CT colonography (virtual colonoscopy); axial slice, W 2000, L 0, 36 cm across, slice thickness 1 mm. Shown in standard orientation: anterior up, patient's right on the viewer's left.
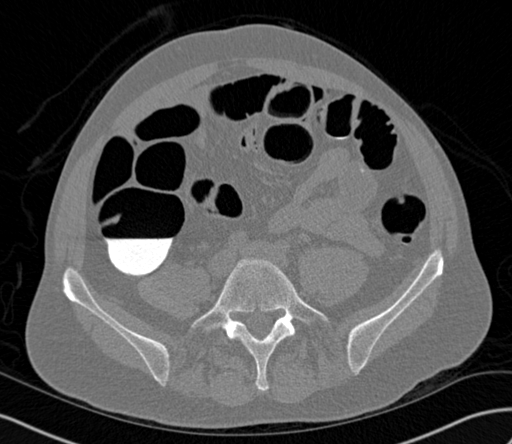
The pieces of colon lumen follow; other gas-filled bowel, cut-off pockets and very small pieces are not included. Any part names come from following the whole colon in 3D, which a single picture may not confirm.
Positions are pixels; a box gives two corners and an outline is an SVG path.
The fluid lies against the posterior wall of the bowel, so the patient is supine (face up).
Height: about 2 cm below the top of the iliac crests. 5 separate pieces of colon lumen.
Ascending colon near the cecum, on the patient's right, at x1=99 y1=188 x2=183 y2=275: 4.2 cm wide, fluid fills about 35%, tagged (1050 HU), up to 27 mm deep, fluid at x1=107 y1=237 x2=171 y2=275. Cecum near the ascending colon, on the patient's right, at x1=135 y1=142 x2=184 y2=189: 3.1 cm wide, gas-filled, no fluid. Sigmoid colon, on the patient's left, at x1=326 y1=95 x2=353 y2=140: 1.6 cm wide, about 5% fluid, contrast-tagged, about 370 HU, up to 4 mm deep, fluid at x1=333 y1=136 x2=345 y2=140. Sigmoid colon, on the patient's left, at x1=355 y1=101 x2=396 y2=168: 2.2 cm wide, gas only. Sigmoid-descending junction, on the patient's left, at x1=382 y1=196 x2=424 y2=232: 2.0 cm wide, no fluid.